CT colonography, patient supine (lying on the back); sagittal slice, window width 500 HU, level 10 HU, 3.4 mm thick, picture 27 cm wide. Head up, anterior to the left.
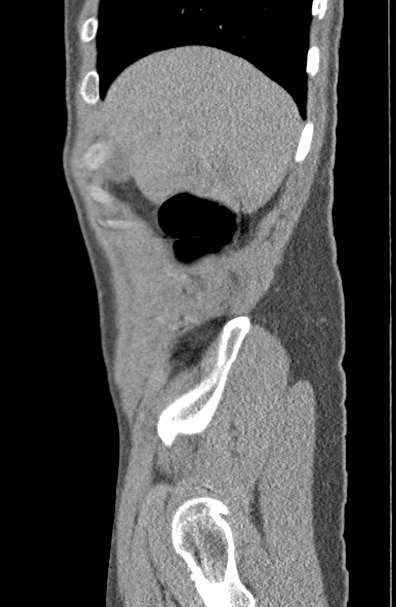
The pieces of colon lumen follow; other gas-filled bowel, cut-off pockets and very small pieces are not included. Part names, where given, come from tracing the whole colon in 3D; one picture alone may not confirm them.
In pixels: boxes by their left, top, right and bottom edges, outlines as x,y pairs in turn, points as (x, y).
The plane lies 12 cm right of the midline. Colon lumen: one piece.
1. Ascending colon: (l=161, t=196, r=228, b=254); 2.6 cm wide; gas-filled, no fluid.